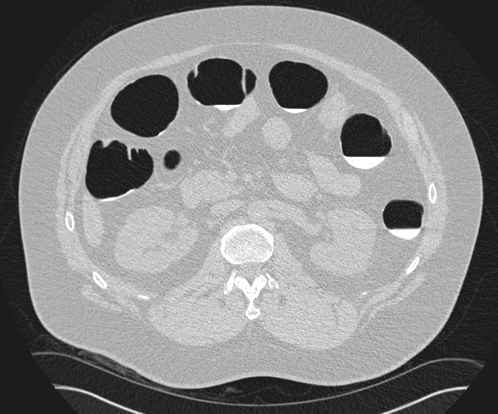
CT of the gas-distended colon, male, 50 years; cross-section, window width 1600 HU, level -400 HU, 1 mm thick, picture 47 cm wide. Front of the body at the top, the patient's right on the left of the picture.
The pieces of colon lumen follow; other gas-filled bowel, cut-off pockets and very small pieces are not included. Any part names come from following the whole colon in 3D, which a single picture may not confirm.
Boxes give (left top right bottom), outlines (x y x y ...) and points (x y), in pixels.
Position: supine, as the fluid layers on the posterior side.
The slice lies about 10 cm above the top of the iliac crests. The open lumen of the colon shows in 8 places.
1. Colon, on the patient's right: (86 141 152 197); 4.3 cm wide; gas-filled; some tagged residue lies along the wall.
2. Colon, on the patient's right: (111 75 177 136); 5.2 cm wide; filled with gas.
3. Colon, on the patient's right: (165 151 179 168); 1.3 cm wide; filled with gas.
4. Colon, on the patient's right: (188 59 244 109); 4.2 cm wide; 5% of it is fluid, tagged (810 HU), up to 6 mm deep, fluid at (212 104 238 109).
5. Colon, near the midline: (246 70 255 93); 0.9 cm wide; no fluid.
6. Colon, on the patient's left: (269 61 326 112); 4.4 cm wide; under 5% fluid, contrast-tagged, about 720 HU, up to 5 mm deep, fluid at (285 108 303 112).
7. Colon, on the patient's left: (341 114 390 168); 4.1 cm wide; 20% of it is fluid, contrast-tagged, about 770 HU, up to 13 mm deep, fluid at (345 155 384 168).
8. Colon, on the patient's left: (383 201 422 238); 3.3 cm wide; fluid fills about 20%, contrast-tagged, about 720 HU, up to 11 mm deep, fluid at (389 227 419 238).